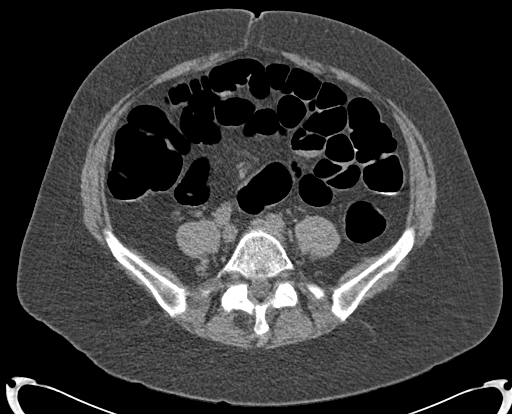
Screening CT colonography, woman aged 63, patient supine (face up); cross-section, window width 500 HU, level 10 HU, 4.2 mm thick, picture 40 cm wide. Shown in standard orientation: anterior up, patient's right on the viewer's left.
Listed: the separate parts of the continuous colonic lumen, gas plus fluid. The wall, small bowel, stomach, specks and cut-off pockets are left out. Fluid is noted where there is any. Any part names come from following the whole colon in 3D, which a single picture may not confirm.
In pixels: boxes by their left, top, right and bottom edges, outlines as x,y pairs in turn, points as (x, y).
Level: about 1 cm below the top of the iliac crests. The open lumen of the colon shows in 7 places.
1. Ascending colon near the cecum, on the patient's right: outline (125,126,129,126,141,138,161,139,165,148,180,158,178,173,168,187,154,189,148,186,134,197,127,198,118,197,112,192,109,184,111,174,133,187,135,185,122,169,113,165,116,138); 3.6 cm wide.
2. Cecum near the ascending colon, on the patient's right: outline (140,107,152,107,159,110,164,116,167,124,184,139,187,144,187,149,184,151,179,149,167,134,161,134,154,129,148,129,132,122,129,118,130,114); 1.7 cm wide.
3. Transverse colon, on the patient's right: (l=170, t=87, r=187, b=101); 0.6 cm wide.
4. Sigmoid colon, near the midline: outline (273,164,279,165,288,176,290,186,287,192,276,201,264,203,256,212,245,210,239,201,241,190,268,166); 2.5 cm wide.
5. Sigmoid-descending junction, on the patient's left: (l=347, t=212, r=384, b=241); 2.2 cm wide.
6. Transverse colon, on the patient's left: outline (355,99,367,101,375,110,378,116,377,121,386,127,390,138,395,143,393,149,382,150,376,156,365,161,358,160,357,153,360,149,355,146,352,139,351,135,355,129,350,125,349,110,350,103); 2.5 cm wide.
7. Transverse colon, on the patient's left: (l=364, t=156, r=401, b=195); 2.4 cm wide; fluid fills about 5%, up to 5 mm deep, fluid at (l=380, t=190, r=396, b=195).